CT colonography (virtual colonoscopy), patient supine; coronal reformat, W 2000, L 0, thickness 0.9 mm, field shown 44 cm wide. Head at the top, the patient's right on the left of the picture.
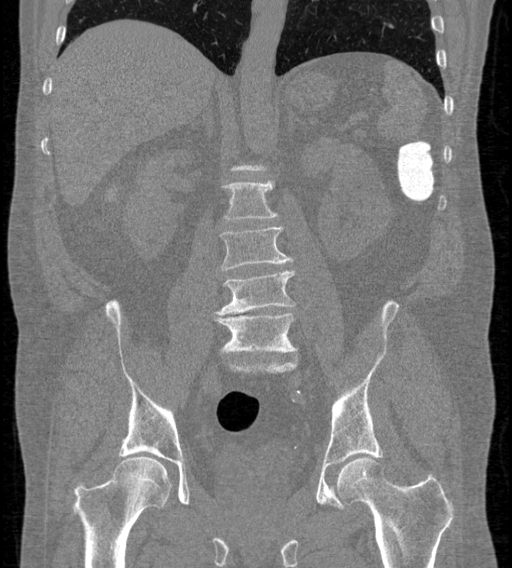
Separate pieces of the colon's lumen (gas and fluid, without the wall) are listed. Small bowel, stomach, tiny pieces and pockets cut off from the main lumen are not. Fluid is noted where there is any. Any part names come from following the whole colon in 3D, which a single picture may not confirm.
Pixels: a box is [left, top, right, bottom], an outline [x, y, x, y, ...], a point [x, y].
3 separate pieces of colon lumen.
1. Loop of colon, on the patient's right: [105, 189, 117, 200]; 1.0 cm wide; fluid-filled, almost no gas, near 150 HU.
2. Loop of colon, near the midline: [217, 392, 258, 430]; 3.1 cm wide.
3. Loop of colon, on the patient's left: [398, 142, 433, 201]; 2.8 cm wide; filled with fluid, contrast-tagged, about 1010 HU.